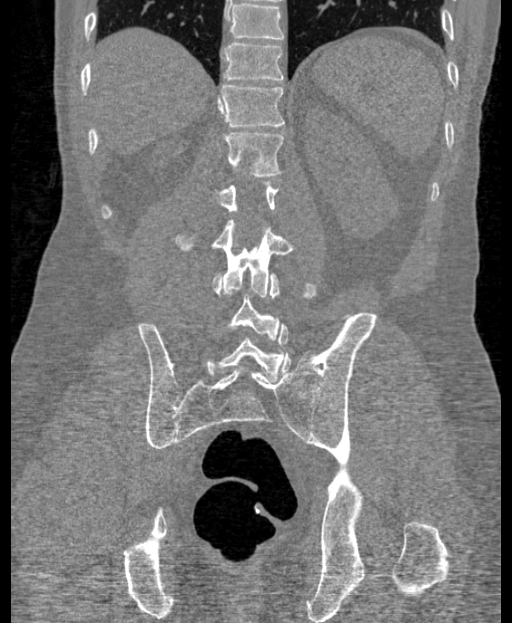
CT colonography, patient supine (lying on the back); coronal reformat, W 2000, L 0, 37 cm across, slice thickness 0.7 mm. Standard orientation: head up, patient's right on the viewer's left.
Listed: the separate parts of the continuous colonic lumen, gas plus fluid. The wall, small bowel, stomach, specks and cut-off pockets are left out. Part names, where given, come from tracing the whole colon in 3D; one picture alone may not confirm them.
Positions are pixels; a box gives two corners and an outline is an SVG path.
One piece of colon lumen.
| Part | Side | Place | Width | Content |
| --- | --- | --- | --- | --- |
| rectum near the sigmoid colon | near the midline | outline M227 431L238 432L242 441L266 442L296 499L292 515L285 519L272 515L260 501L255 502L254 514L266 518L274 533L256 543L252 553L238 561L200 536L194 523L197 502L213 486L232 481L254 492L259 489L256 482L239 476L205 475V454L218 435Z | 4.1 cm | gas-filled; some tagged residue lies along the wall |